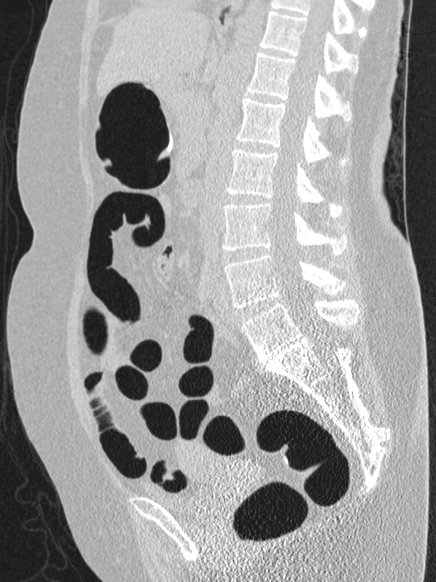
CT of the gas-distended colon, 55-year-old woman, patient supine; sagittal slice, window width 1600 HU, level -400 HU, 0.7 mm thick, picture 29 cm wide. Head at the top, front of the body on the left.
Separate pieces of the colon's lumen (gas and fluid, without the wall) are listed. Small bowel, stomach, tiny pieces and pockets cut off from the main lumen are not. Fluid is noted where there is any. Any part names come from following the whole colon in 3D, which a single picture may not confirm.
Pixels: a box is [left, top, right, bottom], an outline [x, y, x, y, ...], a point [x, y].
The plane lies in the midline. 4 separate pieces of colon lumen.
1. Transverse colon running into the hepatic flexure: [96, 82, 169, 188]; 4.4 cm wide; gas, with bright residue at its wall.
2. Sigmoid colon: [204, 416, 243, 454]; 2.1 cm wide.
3. Rectum: [234, 483, 307, 540]; 3.2 cm wide; gas, with bright residue at its wall.
4. Sigmoid colon near the rectum: outline [285, 410, 297, 415, 301, 413, 324, 432, 326, 430, 345, 457, 347, 488, 329, 505, 315, 502, 305, 489, 306, 480, 321, 462, 295, 468, 290, 466, 286, 455, 288, 442, 271, 451, 260, 446, 257, 432, 261, 422, 271, 413]; 2.6 cm wide; gas-filled; some tagged residue lies along the wall.